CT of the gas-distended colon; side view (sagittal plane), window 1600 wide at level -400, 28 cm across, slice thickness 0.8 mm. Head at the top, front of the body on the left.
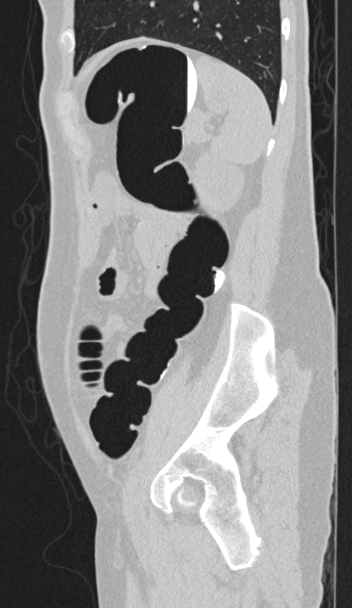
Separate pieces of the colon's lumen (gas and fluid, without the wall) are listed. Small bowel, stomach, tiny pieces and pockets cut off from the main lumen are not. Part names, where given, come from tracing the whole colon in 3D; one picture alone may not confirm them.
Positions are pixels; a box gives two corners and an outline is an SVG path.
The fluid lies against the back wall of the bowel, so the patient is supine (face up).
The plane lies 7 cm left of the midline. Colon lumen: 6 pieces.
1. Transverse colon: x1=79 y1=342 x2=101 y2=356; 1.1 cm wide; gas only.
2. Transverse colon: x1=81 y1=327 x2=100 y2=339; 0.9 cm wide; filled with gas.
3. Transverse colon: x1=81 y1=360 x2=100 y2=369; 0.7 cm wide; gas only.
4. Transverse colon: x1=82 y1=372 x2=99 y2=380; 0.6 cm wide; gas only.
5. Descending colon running into the left colic (splenic) flexure: x1=86 y1=45 x2=197 y2=210; 5.0 cm wide; 5% of it is fluid, tagged (890 HU), up to 9 mm deep, fluid at x1=186 y1=61 x2=197 y2=110.
6. Stretch from the sigmoid colon to the descending colon: outline M201 216L215 221L224 232L226 257L220 266H211L222 271L224 278L215 293L194 295L201 302L202 312L192 329L174 339L175 350L158 379L150 384L140 379L135 382L148 389L150 402L140 423L128 425L136 431L131 445L120 456L110 457L100 448L90 425L100 398L114 394L105 388L107 368L115 361L128 362L131 359L126 349L130 340L146 331V320L158 310L170 309L158 287L169 273L172 250Z; 3.9 cm wide; a little fluid, contrast-tagged, about 810 HU, up to 11 mm deep, fluid at x1=211 y1=268 x2=224 y2=292.